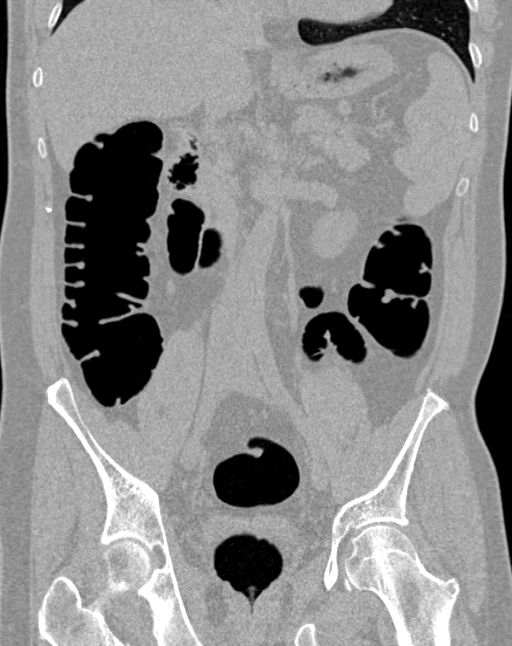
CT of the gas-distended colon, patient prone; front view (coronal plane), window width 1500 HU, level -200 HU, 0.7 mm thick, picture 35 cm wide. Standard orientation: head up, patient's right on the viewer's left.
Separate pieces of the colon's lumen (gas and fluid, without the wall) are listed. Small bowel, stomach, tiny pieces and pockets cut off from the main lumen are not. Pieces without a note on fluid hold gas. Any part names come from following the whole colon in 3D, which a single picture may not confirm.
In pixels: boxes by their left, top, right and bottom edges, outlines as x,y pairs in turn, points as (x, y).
The open lumen of the colon shows in 4 places.
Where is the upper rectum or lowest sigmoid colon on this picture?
Near the midline, (l=214, t=439, r=298, b=506), 3.5 cm wide.
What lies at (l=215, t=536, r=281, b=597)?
Rectum, 3.3 cm wide.
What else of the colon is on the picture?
Stretch from the ascending colon to the cecum, on the patient's right, (l=62, t=122, r=162, b=405), 4.8 cm wide.
Descending colon, on the patient's left, outline (403,225,422,229,430,245,431,262,429,267,422,261,417,270,430,276,426,294,399,293,387,287,380,297,382,303,411,298,412,309,421,300,426,305,427,327,419,347,402,356,376,340,359,321,360,316,350,313,348,301,356,284,366,289,376,287,364,279,370,250,385,246,380,238,386,232,401,235,395,226), 3.2 cm wide.